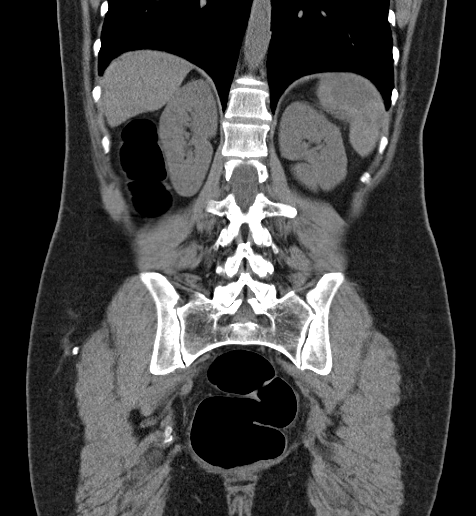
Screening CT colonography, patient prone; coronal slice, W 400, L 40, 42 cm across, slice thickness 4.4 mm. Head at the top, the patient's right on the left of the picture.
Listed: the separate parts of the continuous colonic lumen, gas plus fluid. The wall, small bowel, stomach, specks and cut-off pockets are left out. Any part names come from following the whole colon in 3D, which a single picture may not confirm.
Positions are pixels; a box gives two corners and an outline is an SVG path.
4 separate pieces of colon lumen.
1. Right colic (hepatic) flexure running into the ascending colon, on the patient's right: x1=122 y1=121 x2=164 y2=179; 3.3 cm wide; no fluid.
2. Ascending colon, on the patient's right: x1=131 y1=183 x2=168 y2=213; 2.4 cm wide; filled with gas.
3. Rectum near the sigmoid colon, across the midline: x1=192 y1=379 x2=295 y2=466; 5.3 cm wide; gas-filled, no fluid.
4. Upper rectum or lowest sigmoid colon, near the midline: x1=209 y1=351 x2=273 y2=392; 3.6 cm wide; gas-filled, no fluid.